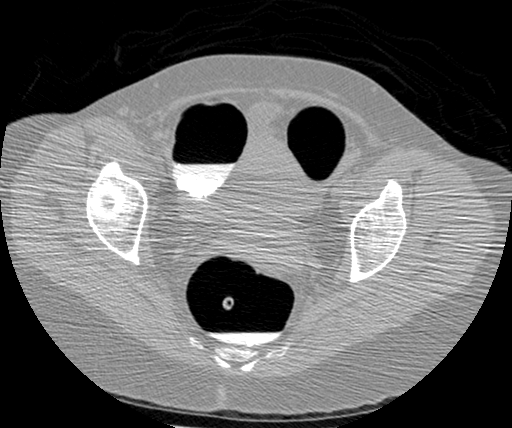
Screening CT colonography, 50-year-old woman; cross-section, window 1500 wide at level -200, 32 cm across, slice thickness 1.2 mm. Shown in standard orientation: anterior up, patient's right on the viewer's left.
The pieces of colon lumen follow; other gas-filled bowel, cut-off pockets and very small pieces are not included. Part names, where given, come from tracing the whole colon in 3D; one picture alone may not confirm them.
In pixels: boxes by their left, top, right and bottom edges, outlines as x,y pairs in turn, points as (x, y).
The fluid lies against the posterior wall of the bowel, so the patient is supine (lying on the back).
Level: about 11 cm below the top of the iliac crests. Colon lumen: 3 pieces.
Cecum near the ascending colon, on the patient's right, at (l=173, t=104, r=246, b=198): 4.1 cm wide, fluid fills about 30%, tagged bright, near 930 HU, up to 24 mm deep, fluid at (l=173, t=161, r=236, b=198). Rectum near the sigmoid colon, near the midline, at (l=187, t=257, r=293, b=345): 4.7 cm wide, fluid fills about 10%, contrast-tagged, about 700 HU, up to 10 mm deep, fluid at (l=206, t=330, r=281, b=345). Sigmoid colon, on the patient's left, at (l=288, t=107, r=344, b=179): 3.5 cm wide, filled with gas.
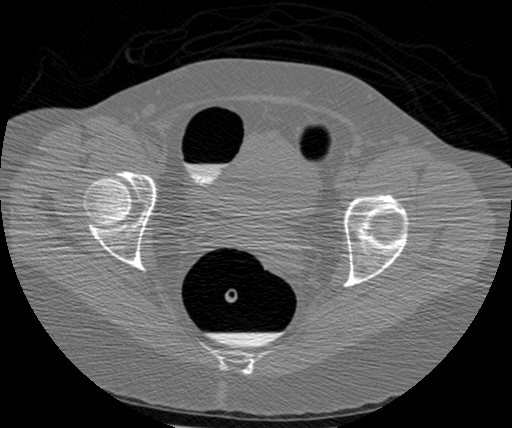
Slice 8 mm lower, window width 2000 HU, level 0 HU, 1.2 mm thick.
The open lumen of the colon shows in 3 places.
Cecum near the ascending colon, on the patient's right, at (l=182, t=107, r=243, b=183): 3.4 cm wide, about 20% fluid, tagged (480 HU), up to 15 mm deep, fluid at (l=185, t=160, r=232, b=183). Rectum, near the midline, at (l=182, t=249, r=295, b=348): 5.4 cm wide, fluid fills about 15%, tagged bright, near 690 HU, up to 12 mm deep, fluid at (l=204, t=330, r=283, b=348). Sigmoid colon, on the patient's left, at (l=301, t=127, r=328, b=158): 1.6 cm wide, filled with gas.
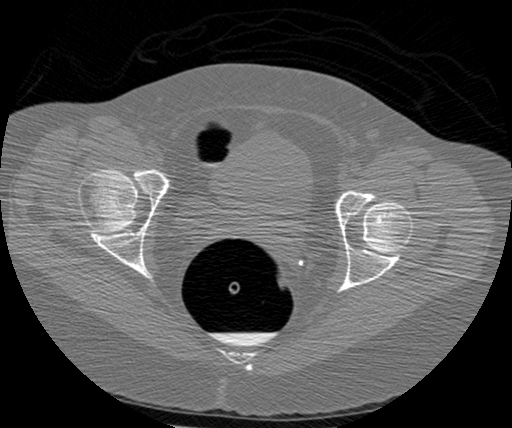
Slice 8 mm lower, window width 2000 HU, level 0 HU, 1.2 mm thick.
The open lumen of the colon shows in 2 places.
Rectum, near the midline, at (l=182, t=239, r=292, b=346): 5.7 cm wide, fluid fills about 10%, tagged (690 HU), up to 11 mm deep, fluid at (l=207, t=330, r=278, b=346). Cecum near the ascending colon, near the midline, at (l=198, t=129, r=229, b=166): 1.6 cm wide, gas only.